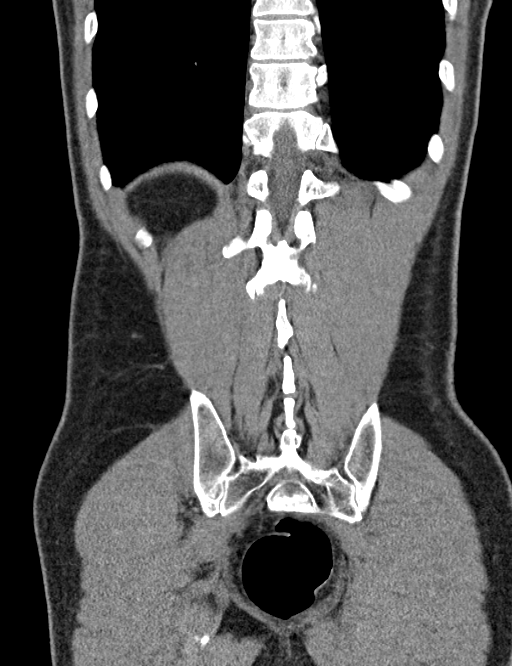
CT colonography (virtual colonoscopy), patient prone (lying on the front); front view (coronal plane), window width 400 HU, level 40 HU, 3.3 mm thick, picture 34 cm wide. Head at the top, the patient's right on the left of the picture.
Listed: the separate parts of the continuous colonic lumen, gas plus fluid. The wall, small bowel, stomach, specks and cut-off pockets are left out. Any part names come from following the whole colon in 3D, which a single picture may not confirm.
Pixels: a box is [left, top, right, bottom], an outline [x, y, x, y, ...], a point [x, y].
One piece of colon lumen.
| Part | Side | Place | Width | Content |
| --- | --- | --- | --- | --- |
| rectum | near the midline | [244, 521, 330, 615] | 4.7 cm | gas-filled, no fluid |